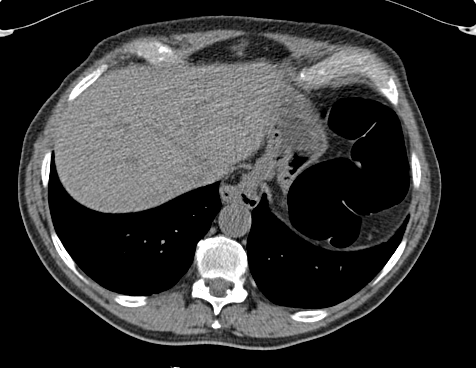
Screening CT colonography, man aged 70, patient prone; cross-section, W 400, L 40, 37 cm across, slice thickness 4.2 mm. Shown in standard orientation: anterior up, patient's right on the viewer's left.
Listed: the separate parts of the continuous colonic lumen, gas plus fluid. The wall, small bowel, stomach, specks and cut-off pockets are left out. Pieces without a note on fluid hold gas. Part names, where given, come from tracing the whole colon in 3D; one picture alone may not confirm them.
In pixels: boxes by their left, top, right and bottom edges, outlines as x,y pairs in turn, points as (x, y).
The slice lies about 19 cm above the top of the iliac crests. One piece of colon lumen.
| Part | Side | Place | Width |
| --- | --- | --- | --- |
| colon | on the patient's left | outline (350,101,377,103,396,117,407,165,407,187,397,202,370,211,358,211,341,198,340,203,355,218,357,232,350,243,337,246,331,242,333,234,316,238,296,226,288,197,294,182,320,164,344,160,360,173,365,172,362,161,353,157,352,150,379,119,357,136,344,135,332,125,331,115,334,109) | 4.0 cm |
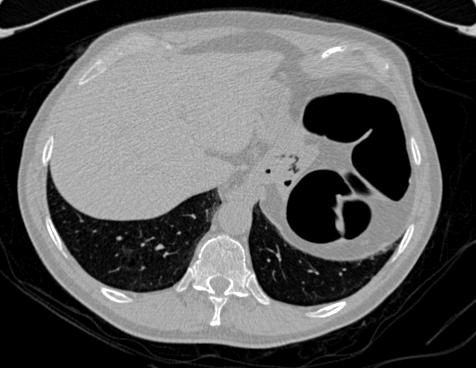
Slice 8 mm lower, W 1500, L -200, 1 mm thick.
Colon lumen: 4 pieces.
| Part | Side | Place | Width |
| --- | --- | --- | --- |
| colon | on the patient's left | (l=287, t=170, r=350, b=242) | 3.6 cm |
| colon | on the patient's left | outline (337,93,377,97,394,106,410,168,406,189,397,200,374,186,353,164,353,150,370,135,371,127,352,141,339,141,304,125,305,109,312,100) | 3.9 cm |
| colon | on the patient's left | (l=343, t=201, r=370, b=238) | 2.0 cm |
| colon | on the patient's left | (l=348, t=174, r=366, b=192) | 0.7 cm |
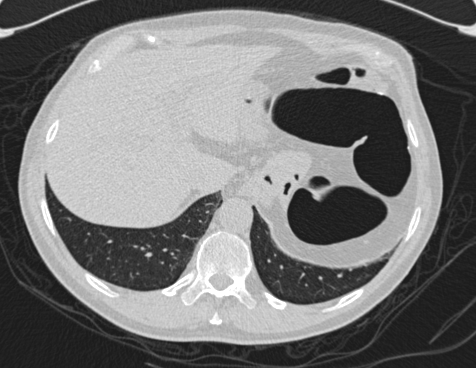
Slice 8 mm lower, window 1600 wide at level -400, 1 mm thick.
3 separate pieces of colon lumen.
| Part | Side | Place | Width | Content |
| --- | --- | --- | --- | --- |
| colon | on the patient's left | outline (323,88,354,89,393,102,406,137,410,163,406,180,395,195,380,192,357,172,354,150,365,142,367,134,349,146,338,146,299,137,273,120,275,104,284,93) | 4.5 cm | gas-filled; some tagged residue lies along the wall |
| colon | on the patient's left | (l=288, t=187, r=386, b=244) | 4.0 cm | gas |
| colon | on the patient's left | (l=311, t=177, r=328, b=185) | 0.7 cm | gas |